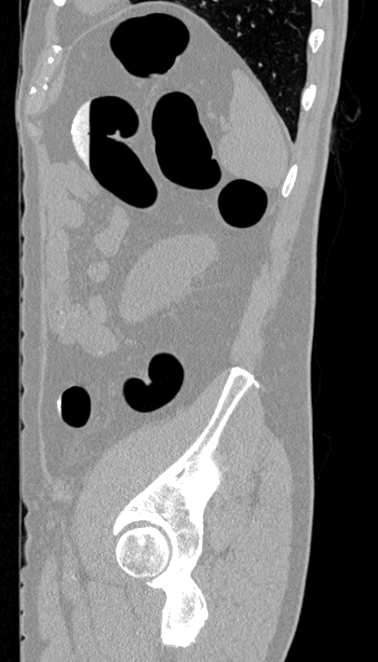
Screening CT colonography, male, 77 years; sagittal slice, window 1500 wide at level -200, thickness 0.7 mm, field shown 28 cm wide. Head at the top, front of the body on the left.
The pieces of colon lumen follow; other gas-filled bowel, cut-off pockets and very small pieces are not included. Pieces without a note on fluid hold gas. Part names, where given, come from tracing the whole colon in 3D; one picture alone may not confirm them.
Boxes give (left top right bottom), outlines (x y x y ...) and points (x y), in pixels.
Position: prone, as the fluid layers on the anterior side.
The plane lies 8 cm left of the midline. 6 separate pieces of colon lumen.
1. Colon: (62 386 89 426); 2.0 cm wide; gas, with bright residue at its wall.
2. Colon: outline (108 96 127 102 136 115 133 134 124 137 117 128 106 137 125 144 153 182 156 195 147 206 130 204 105 188 76 149 71 128 77 112 87 102); 3.3 cm wide; fluid fills about 15%, tagged (450 HU), up to 15 mm deep, fluid at (71 102 90 162).
3. Colon: (111 13 188 77); 4.2 cm wide.
4. Colon: outline (160 354 168 354 178 361 182 369 181 384 174 396 160 407 149 411 139 411 131 407 127 401 124 385 130 378 137 378 146 386 151 384 150 362); 2.4 cm wide.
5. Colon: (152 92 220 189); 4.0 cm wide.
6. Colon: (218 179 266 226); 3.4 cm wide.